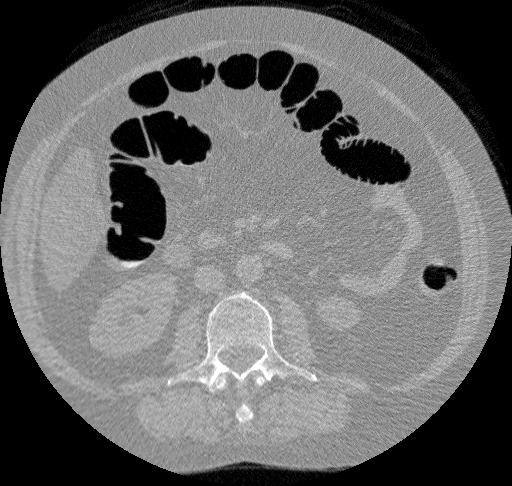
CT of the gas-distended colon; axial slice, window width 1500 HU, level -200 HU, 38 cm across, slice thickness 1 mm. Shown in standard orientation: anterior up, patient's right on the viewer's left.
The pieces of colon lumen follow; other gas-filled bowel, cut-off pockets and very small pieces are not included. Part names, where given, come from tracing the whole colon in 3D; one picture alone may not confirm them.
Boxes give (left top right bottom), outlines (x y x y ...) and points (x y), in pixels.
Patient supine (lying on the back): fluid settles along the posterior wall.
The slice lies about 5 cm above the top of the iliac crests. 4 separate pieces of colon lumen.
| Part | Side | Place | Width | Content |
| --- | --- | --- | --- | --- |
| colonic loop | on the patient's right | (108 163 165 267) | 3.2 cm | 5% of it is fluid, contrast-tagged, about 310 HU, up to 7 mm deep, fluid at (120 259 143 267) |
| colonic loop | on the patient's right | (111 119 148 156) | 2.0 cm | gas-filled, no fluid |
| colonic loop | on the patient's right | outline (163 111 172 113 175 120 182 117 188 128 194 126 207 136 210 144 203 159 184 163 181 158 178 158 172 163 167 163 154 140 153 151 143 117) | 2.7 cm | gas only |
| colonic loop | on the patient's left | outline (432 267 435 267 430 270 435 272 438 268 442 268 443 270 445 270 446 268 452 269 455 273 455 276 452 276 452 274 449 274 447 272 446 273 446 271 443 271 443 277 445 281 443 282 444 284 441 287 433 288 426 283 425 276 423 276 426 273 425 271 428 268) | 1.2 cm | filled with gas |